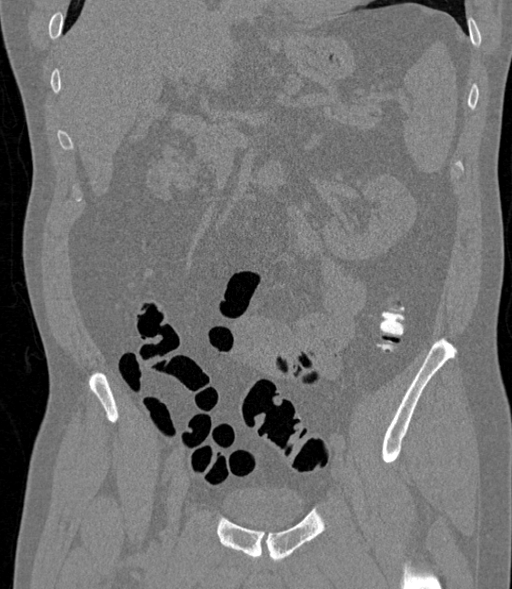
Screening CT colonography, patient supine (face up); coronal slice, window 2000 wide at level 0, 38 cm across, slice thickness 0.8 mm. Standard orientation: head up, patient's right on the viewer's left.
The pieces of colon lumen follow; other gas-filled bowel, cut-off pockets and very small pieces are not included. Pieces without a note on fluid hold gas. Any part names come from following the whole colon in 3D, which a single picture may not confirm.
Positions are pixels; a box gives two corners and an outline is an SVG path.
Colon lumen: 3 pieces.
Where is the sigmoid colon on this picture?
Near the midline, outline M261 380L268 381L275 387V395L271 397L272 403L280 406L283 400L288 401L294 411L292 419L298 420L292 426L294 432L288 436L282 448L268 437L266 432L259 434L258 431L266 418L264 412L253 416V425H248L244 418L245 399L255 384Z, 2.1 cm wide; on the patient's left, x1=293 y1=439 x2=326 y2=470, 1.6 cm wide.
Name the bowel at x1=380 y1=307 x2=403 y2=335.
Junction of the sigmoid and descending colon, 1.5 cm wide, filled with fluid, tagged (940 HU).